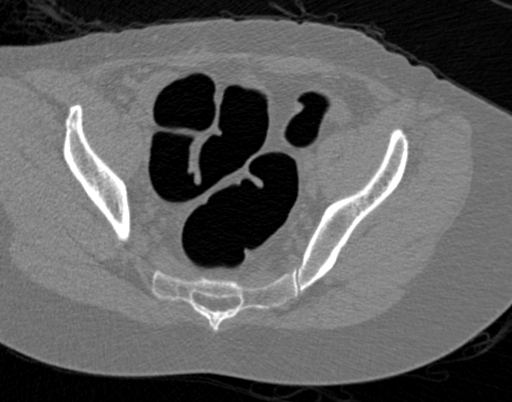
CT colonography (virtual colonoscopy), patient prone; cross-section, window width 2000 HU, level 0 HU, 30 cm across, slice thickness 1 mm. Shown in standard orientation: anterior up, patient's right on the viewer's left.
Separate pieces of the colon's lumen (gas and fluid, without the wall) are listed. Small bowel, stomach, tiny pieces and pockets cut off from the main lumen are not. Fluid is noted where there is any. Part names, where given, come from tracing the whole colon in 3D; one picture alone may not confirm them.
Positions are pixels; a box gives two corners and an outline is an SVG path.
Level: about 8 cm below the iliac crests. Colon lumen: 4 pieces.
1. Sigmoid colon, on the patient's right: outline M230 86L254 91L265 99L267 127L261 145L241 166L201 193L177 201L162 197L149 170L154 135L162 132L192 139L187 149L186 172L192 174L196 186L200 185L202 147L211 136L223 133L219 127L221 105Z; 2.8 cm wide.
2. Sigmoid colon, on the patient's right: x1=154 y1=74 x2=214 y2=129; 2.8 cm wide.
3. Sigmoid colon near the rectum, near the midline: outline M271 153L288 156L296 170L295 200L282 224L260 244L245 246L242 260L234 265H202L194 261L183 246L188 218L212 195L239 186L245 179L261 189L263 180L249 167L256 158Z; 3.6 cm wide.
4. Sigmoid colon, near the midline: outline M306 93H314L323 97L327 105L321 115L316 135L307 144L299 146L289 141L286 137V131L292 119L304 109L305 105L299 98Z; 1.7 cm wide.